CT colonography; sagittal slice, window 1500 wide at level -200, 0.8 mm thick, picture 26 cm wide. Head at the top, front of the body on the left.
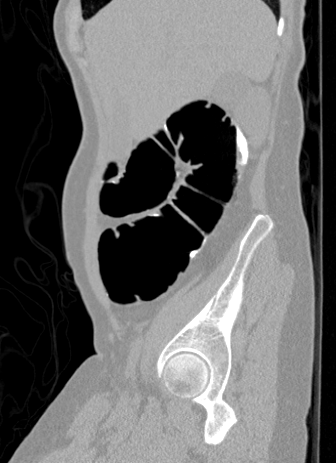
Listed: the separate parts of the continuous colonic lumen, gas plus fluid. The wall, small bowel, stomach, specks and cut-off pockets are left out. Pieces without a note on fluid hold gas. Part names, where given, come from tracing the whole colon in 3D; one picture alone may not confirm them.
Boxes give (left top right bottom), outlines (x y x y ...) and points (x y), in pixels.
Position: supine, as the fluid layers on the back side.
The plane lies 8 cm right of the midline. The open lumen of the colon shows in 6 places.
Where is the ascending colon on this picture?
Ascending colon near the cecum, outline (167 204 197 230 202 237 200 245 188 252 184 269 154 298 145 300 135 293 131 302 112 300 100 272 101 235 110 228 118 239 118 226 132 227 147 216 162 216 161 209), 5.4 cm wide, gas, with bright residue at its wall; hepatic flexure running into the ascending colon, outline (199 100 206 101 203 106 206 109 212 104 221 109 224 115 220 120 224 122 228 118 229 125 238 127 247 143 247 162 232 175 232 192 227 201 209 196 186 181 203 163 191 164 189 158 187 161 181 158 179 150 184 135 180 131 175 143 167 126 167 120 174 113), 3.8 cm wide, fluid fills about 10%, tagged (960 HU), up to 11 mm deep, fluid at (235 127 248 169); outline (181 185 221 205 221 214 209 232 205 232 174 203 173 200 178 199 176 194), 2.2 cm wide.
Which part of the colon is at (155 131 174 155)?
Transverse colon running into the hepatic flexure, 0.7 cm wide.
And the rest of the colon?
Transverse colon near the hepatic flexure, outline (149 138 173 161 174 180 166 197 138 212 122 216 104 213 100 207 102 187 105 183 120 182 132 152), 3.8 cm wide.
Transverse colon, (104 163 117 179), 0.8 cm wide.